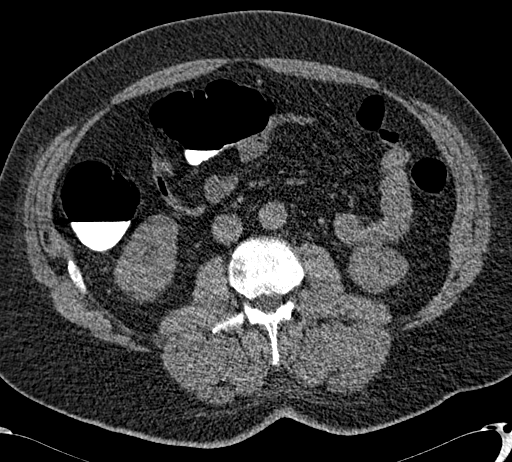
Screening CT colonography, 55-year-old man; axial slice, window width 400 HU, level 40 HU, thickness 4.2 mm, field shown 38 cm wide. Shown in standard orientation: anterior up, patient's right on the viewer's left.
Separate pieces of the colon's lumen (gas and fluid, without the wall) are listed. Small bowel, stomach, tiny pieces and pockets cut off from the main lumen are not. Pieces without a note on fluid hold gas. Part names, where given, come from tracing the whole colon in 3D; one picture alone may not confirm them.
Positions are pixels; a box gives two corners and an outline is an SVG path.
The fluid lies against the back wall of the bowel, so the patient is supine.
The slice lies about 7 cm above the iliac crests. 4 separate pieces of colon lumen.
1. Ascending colon, on the patient's right: x1=65 y1=163 x2=132 y2=249; 4.4 cm wide; about 30% fluid, contrast-tagged, about 1020 HU, up to 24 mm deep, fluid at x1=72 y1=218 x2=128 y2=249.
2. Transverse colon, on the patient's right: x1=152 y1=103 x2=161 y2=123; 0.6 cm wide.
3. Transverse colon, on the patient's right: outline M219 81L258 94L267 120L261 129L224 142L216 152L191 163L188 144L165 129L166 101L180 92L189 93L195 102L197 91L207 101L209 85Z; 3.9 cm wide; 5% of it is fluid, contrast-tagged, about 970 HU, up to 13 mm deep, fluid at x1=187 y1=147 x2=217 y2=163.
4. Descending colon, on the patient's left: x1=413 y1=160 x2=444 y2=187; 1.9 cm wide.